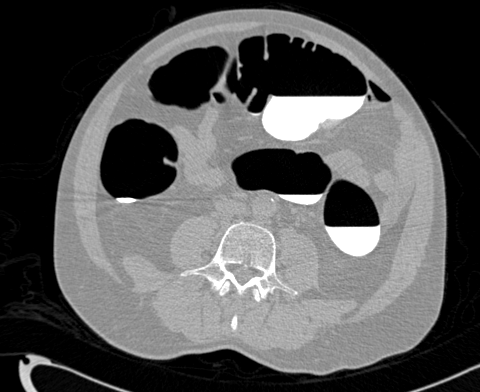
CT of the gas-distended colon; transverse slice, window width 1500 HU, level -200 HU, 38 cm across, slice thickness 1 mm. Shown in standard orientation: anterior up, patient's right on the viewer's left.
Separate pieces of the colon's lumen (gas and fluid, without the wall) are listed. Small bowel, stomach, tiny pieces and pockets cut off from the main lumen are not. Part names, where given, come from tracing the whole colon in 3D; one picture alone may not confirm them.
Boxes give (left top right bottom), outlines (x y x y ...) and points (x y), in pixels.
Patient supine (face up): fluid settles along the back wall.
Level: about 2 cm above the top of the iliac crests. Colon lumen: 6 pieces.
1. Loop of colon, on the patient's right: (101 119 177 202); 4.9 cm wide; under 5% fluid, contrast-tagged, about 2000 HU, up to 5 mm deep, fluid at (117 197 136 202).
2. Loop of colon, on the patient's right: (149 47 227 108); 3.8 cm wide; gas only.
3. Loop of colon, on the patient's left: outline (272 34 286 35 289 43 299 38 303 40 302 49 311 42 312 52 319 45 346 59 364 78 366 87 359 107 343 118 323 121 302 139 273 136 271 94 266 96 261 110 251 111 248 107 258 89 253 86 243 102 231 92 227 82 234 62 236 79 242 77 241 42 262 37 262 58 266 61 267 37); 5.8 cm wide; fluid fills about 30%, tagged (920 HU), up to 37 mm deep, fluid at (270 94 363 140).
4. Loop of colon, on the patient's left: (232 149 330 204); 3.8 cm wide; about 10% fluid, tagged (1100 HU), up to 9 mm deep, fluid at (278 193 320 204).
5. Loop of colon, near the midline: (264 105 268 130); 0.4 cm wide; fluid-filled, almost no gas, tagged (1010 HU).
6. Loop of colon, on the patient's left: (324 181 379 255); 4.1 cm wide; fluid fills about 40%, tagged bright, near 1020 HU, up to 25 mm deep, fluid at (326 224 379 255).